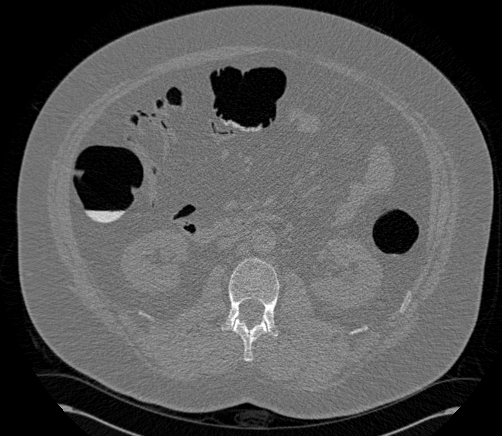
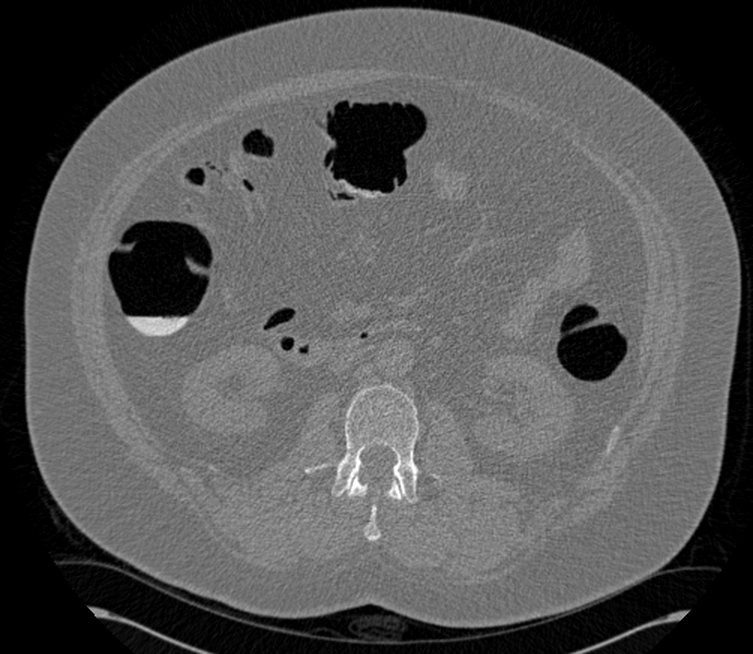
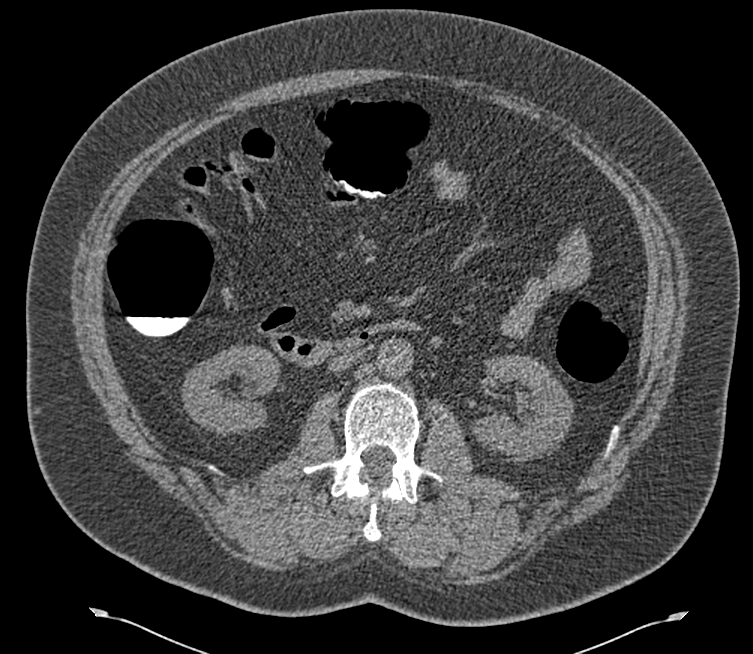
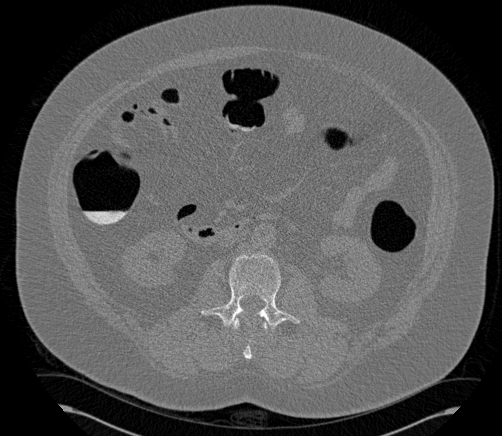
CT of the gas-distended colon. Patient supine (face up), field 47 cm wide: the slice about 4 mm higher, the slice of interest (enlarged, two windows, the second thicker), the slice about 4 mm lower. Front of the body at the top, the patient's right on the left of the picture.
The slice lies about 8 cm above the top of the iliac crests.
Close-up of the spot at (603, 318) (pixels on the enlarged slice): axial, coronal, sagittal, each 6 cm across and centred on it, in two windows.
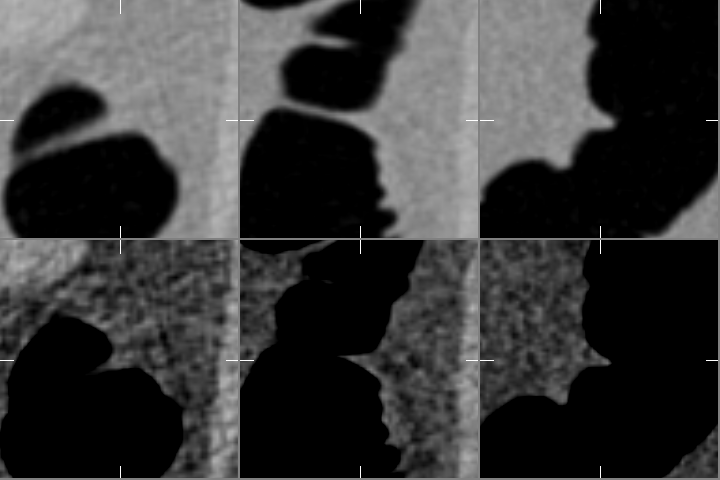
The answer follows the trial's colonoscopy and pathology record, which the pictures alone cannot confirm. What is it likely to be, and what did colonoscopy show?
No polyp was recorded on CT colonography or optical colonoscopy, so a look-alike is likely.